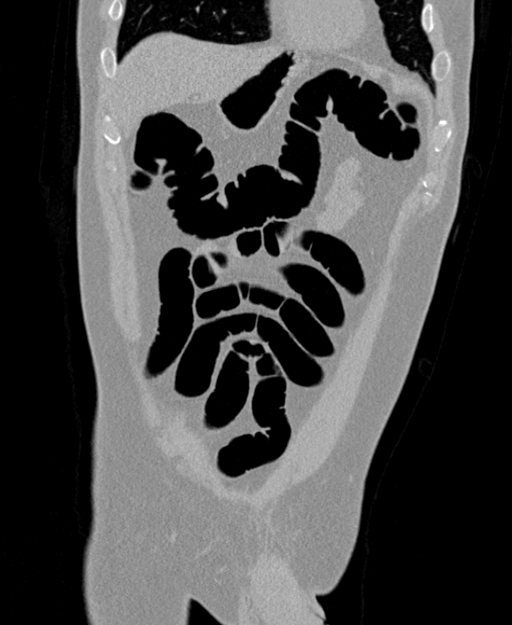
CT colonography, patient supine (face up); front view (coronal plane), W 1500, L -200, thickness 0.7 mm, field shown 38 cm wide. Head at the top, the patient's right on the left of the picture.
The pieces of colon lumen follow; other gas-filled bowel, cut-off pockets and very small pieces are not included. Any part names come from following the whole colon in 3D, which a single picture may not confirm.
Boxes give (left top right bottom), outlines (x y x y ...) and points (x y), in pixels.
4 separate pieces of colon lumen.
| Part | Side | Place | Width | Content |
| --- | --- | --- | --- | --- |
| ascending colon near the hepatic flexure | on the patient's right | (132 172 149 188) | 1.0 cm | gas-filled, no fluid |
| transverse colon running into the hepatic flexure | across the midline | outline (159 113 172 114 199 135 193 154 205 148 213 162 200 178 213 175 217 182 199 199 217 193 215 201 224 209 226 185 233 182 238 189 238 176 245 178 255 166 272 167 282 179 302 184 280 167 279 157 288 144 288 122 310 131 319 165 307 205 296 215 267 216 261 225 227 235 203 238 183 231 168 203 178 186 165 182 175 170 163 171 165 157 153 158 153 172 135 162 141 123) | 3.5 cm | no fluid |
| transverse colon | on the patient's left | outline (334 69 344 71 349 79 358 77 359 88 370 81 382 89 382 102 387 107 377 118 382 120 391 111 400 130 416 129 418 143 411 156 397 160 391 151 384 157 363 146 355 131 338 120 329 94 326 114 314 116 318 129 293 118 291 105 299 104 294 96 299 89) | 3.1 cm | gas-filled, no fluid |
| transverse colon near the splenic flexure | on the patient's left | (398 105 415 122) | 1.0 cm | gas only |